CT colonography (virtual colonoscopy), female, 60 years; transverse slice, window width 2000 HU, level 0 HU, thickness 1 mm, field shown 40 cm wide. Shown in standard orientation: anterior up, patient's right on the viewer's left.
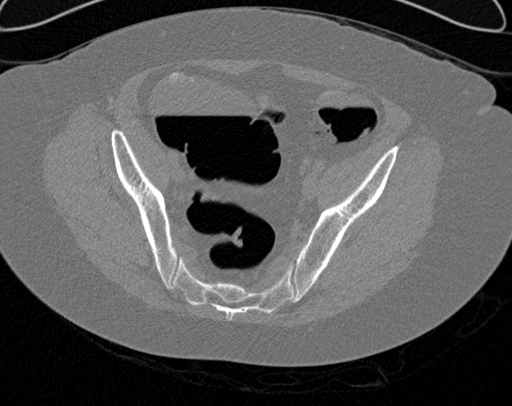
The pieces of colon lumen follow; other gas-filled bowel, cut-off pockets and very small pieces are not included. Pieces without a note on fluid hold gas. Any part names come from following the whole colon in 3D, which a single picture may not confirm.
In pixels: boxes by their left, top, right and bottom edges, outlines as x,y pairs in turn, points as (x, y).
Patient prone: fluid settles along the front wall.
Level: about 9 cm below the iliac crests. Colon lumen: 3 pieces.
Cecum near the ascending colon, on the patient's right, at (l=156, t=89, r=280, b=183): 5.2 cm wide, 25% of it is fluid, not tagged, about 40 HU, up to 22 mm deep, fluid at (l=156, t=89, r=250, b=116). Sigmoid colon near the rectum, near the midline, at outline (196,193,199,193,200,203,234,205,270,226,273,243,257,264,222,267,213,262,210,252,214,246,227,243,238,248,243,246,243,239,239,237,243,227,239,225,230,234,223,230,208,233,195,229,187,210,194,202): 2.5 cm wide. Sigmoid colon, on the patient's left, at (l=319, t=87, r=375, b=141): 3.3 cm wide, fluid fills about 40%, untagged (50 HU), up to 18 mm deep, fluid at (l=320, t=87, r=372, b=109).